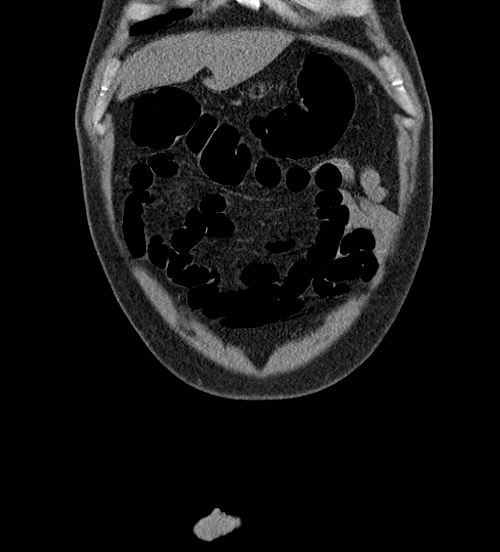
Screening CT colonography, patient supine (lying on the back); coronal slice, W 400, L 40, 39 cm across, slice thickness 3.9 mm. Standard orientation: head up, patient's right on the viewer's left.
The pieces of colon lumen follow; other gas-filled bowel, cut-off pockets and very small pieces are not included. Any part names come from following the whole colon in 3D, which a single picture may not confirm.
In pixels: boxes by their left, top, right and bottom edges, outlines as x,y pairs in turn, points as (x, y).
Colon lumen: 4 pieces.
1. Transverse colon near the right colic (hepatic) flexure, on the patient's right: (l=133, t=89, r=199, b=147); 2.8 cm wide; no fluid.
2. Transverse colon, on the patient's right: outline (203,117,210,118,214,122,214,125,202,144,198,149,196,149,190,143,189,135); 1.3 cm wide; gas only.
3. Transverse colon, near the midline: (l=202, t=126, r=247, b=183); 2.4 cm wide; no fluid.
4. Transverse colon near the splenic flexure, on the patient's left: outline (314,56,332,63,345,76,353,100,351,114,339,137,326,149,294,158,273,154,264,141,270,131,267,118,277,110,285,118,288,107,310,112,304,102,306,97,301,94,299,77,310,68,306,63); 3.6 cm wide; gas-filled, no fluid.